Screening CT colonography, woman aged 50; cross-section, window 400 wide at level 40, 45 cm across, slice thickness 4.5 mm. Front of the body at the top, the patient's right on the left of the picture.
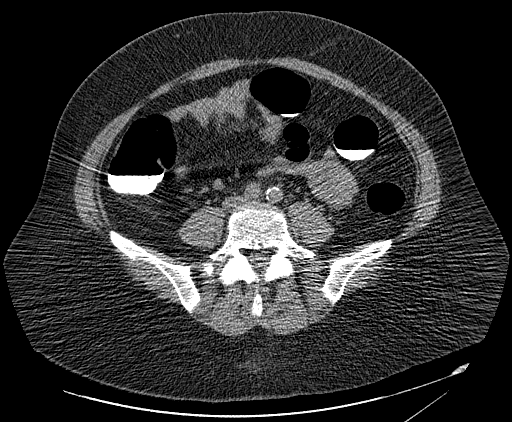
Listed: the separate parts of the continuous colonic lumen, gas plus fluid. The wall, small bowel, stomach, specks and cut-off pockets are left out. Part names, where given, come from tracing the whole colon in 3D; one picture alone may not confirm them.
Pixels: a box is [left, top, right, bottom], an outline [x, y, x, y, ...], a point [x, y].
Patient supine (lying on the back): fluid settles along the posterior wall.
Level: about 2 cm below the iliac crests. The open lumen of the colon shows in 4 places.
1. Ascending colon near the cecum, on the patient's right: outline [154, 117, 160, 117, 168, 124, 168, 133, 174, 145, 171, 162, 167, 165, 160, 154, 156, 156, 154, 164, 161, 178, 146, 193, 114, 189, 109, 179, 110, 170, 113, 160, 118, 158, 126, 134, 136, 121, 143, 120, 153, 132, 162, 135, 164, 131, 151, 119]; 3.7 cm wide; about 25% fluid, tagged bright, near 1160 HU, up to 18 mm deep, fluid at [109, 173, 161, 193].
2. Transverse colon, near the midline: [252, 69, 308, 112]; 3.6 cm wide; gas-filled; some tagged residue lies along the wall.
3. Transverse colon, on the patient's left: [335, 117, 376, 159]; 3.4 cm wide; about 25% fluid, contrast-tagged, about 1220 HU, up to 11 mm deep, fluid at [337, 147, 372, 159].
4. Sigmoid-descending junction, on the patient's left: [368, 184, 403, 212]; 2.3 cm wide; no fluid.